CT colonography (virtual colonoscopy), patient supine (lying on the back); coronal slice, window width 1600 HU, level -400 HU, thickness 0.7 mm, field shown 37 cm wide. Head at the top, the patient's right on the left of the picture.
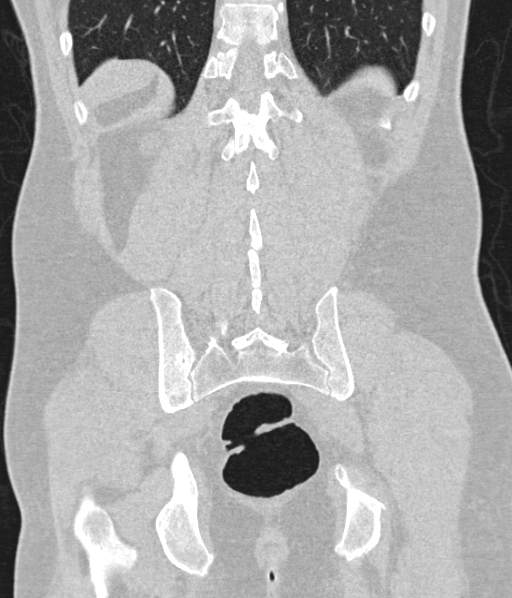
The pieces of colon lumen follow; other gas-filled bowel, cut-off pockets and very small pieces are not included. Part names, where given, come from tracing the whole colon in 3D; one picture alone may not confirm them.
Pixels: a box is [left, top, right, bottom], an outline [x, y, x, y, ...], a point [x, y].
The open lumen of the colon shows in one place.
1. Rectum near the sigmoid colon, near the midline: [222, 393, 318, 496]; 4.3 cm wide; no fluid.